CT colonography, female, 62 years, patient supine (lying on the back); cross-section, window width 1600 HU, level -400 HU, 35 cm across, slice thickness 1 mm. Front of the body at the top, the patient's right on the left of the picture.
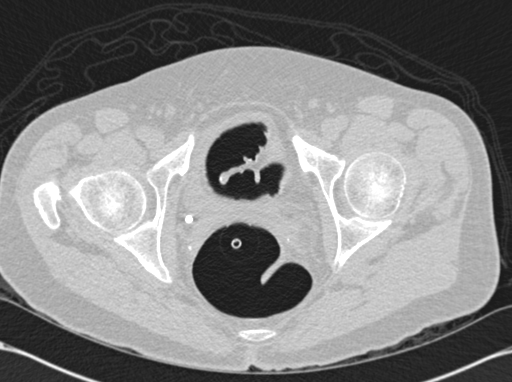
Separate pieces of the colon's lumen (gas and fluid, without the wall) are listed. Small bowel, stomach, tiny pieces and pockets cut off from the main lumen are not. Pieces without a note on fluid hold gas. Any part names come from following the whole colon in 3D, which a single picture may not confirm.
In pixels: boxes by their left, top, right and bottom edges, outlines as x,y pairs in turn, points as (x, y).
The slice lies about 15 cm below the top of the iliac crests. The open lumen of the colon shows in 2 places.
| Part | Side | Place | Width |
| --- | --- | --- | --- |
| rectum | across the midline | (l=193, t=224, r=311, b=317) | 4.6 cm |
| sigmoid colon | near the midline | outline (251,124,263,127,265,142,257,145,254,159,243,154,244,162,221,171,217,179,219,184,223,186,231,176,247,170,252,171,257,185,261,179,260,171,271,165,280,165,282,169,276,192,271,194,266,190,253,198,235,198,216,191,210,183,207,157,215,141,224,133) | 2.1 cm |
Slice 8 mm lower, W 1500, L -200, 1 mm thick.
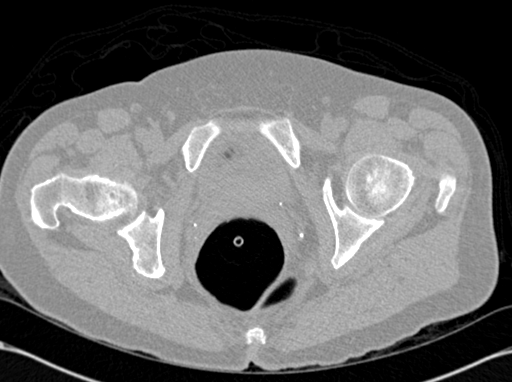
Colon lumen: 2 pieces.
| Part | Side | Place | Width |
| --- | --- | --- | --- |
| rectum | near the midline | (l=196, t=219, r=283, b=309) | 5.2 cm |
| rectum near the sigmoid colon | near the midline | (l=266, t=282, r=292, b=303) | 0.7 cm |
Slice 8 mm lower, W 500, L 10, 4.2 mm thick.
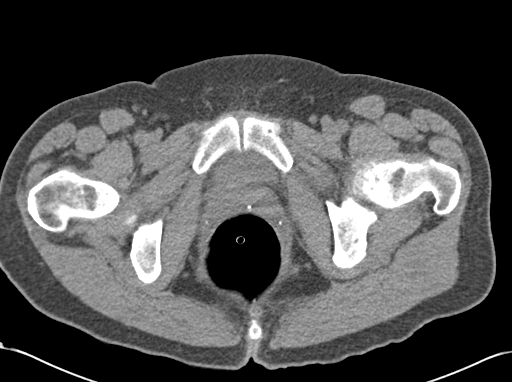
Colon lumen: one piece.
| Part | Side | Place | Width |
| --- | --- | --- | --- |
| rectum | near the midline | (l=213, t=217, r=277, b=291) | 4.3 cm |